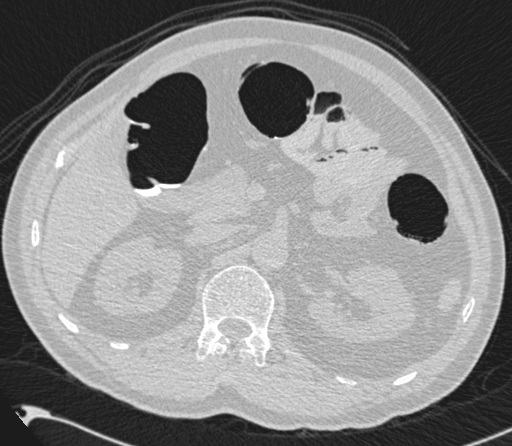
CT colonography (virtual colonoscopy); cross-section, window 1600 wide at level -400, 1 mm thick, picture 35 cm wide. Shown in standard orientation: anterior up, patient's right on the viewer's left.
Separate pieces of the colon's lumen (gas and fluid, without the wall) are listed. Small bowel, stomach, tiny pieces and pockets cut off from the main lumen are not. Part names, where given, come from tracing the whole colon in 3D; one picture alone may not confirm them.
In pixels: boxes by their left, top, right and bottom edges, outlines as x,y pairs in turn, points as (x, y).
The fluid lies against the posterior wall of the bowel, so the patient is supine.
Level: about 13 cm above the iliac crests. Colon lumen: 3 pieces.
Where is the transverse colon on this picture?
On the patient's left, (l=239, t=63, r=313, b=136), 4.4 cm wide, gas only.
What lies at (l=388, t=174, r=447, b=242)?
Descending colon, 3.5 cm wide, gas-filled, no fluid.
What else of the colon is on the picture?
Right colic (hepatic) flexure running into the ascending colon, on the patient's right, (l=125, t=73, r=207, b=197), 4.2 cm wide, about 5% fluid, tagged bright, near 790 HU, fluid at (l=133, t=180, r=180, b=197).
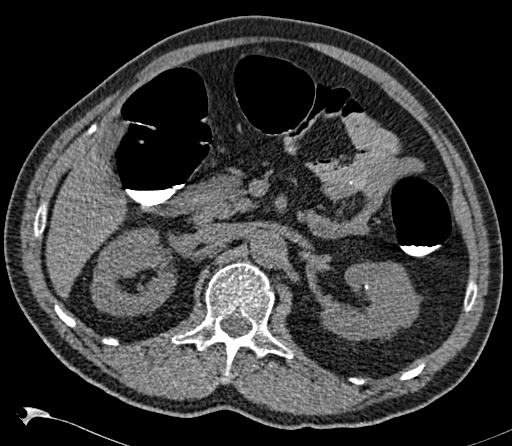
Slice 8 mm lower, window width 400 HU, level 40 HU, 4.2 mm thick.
Colon lumen: 3 pieces.
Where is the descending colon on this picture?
On the patient's left, (l=393, t=180, r=449, b=255), 3.6 cm wide, about 10% fluid, contrast-tagged, about 960 HU, up to 10 mm deep, fluid at (l=402, t=242, r=439, b=255).
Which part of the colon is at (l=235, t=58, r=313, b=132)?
Transverse colon, 4.7 cm wide, gas only.
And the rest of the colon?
Right colic (hepatic) flexure running into the ascending colon, on the patient's right, (l=119, t=69, r=210, b=205), 4.0 cm wide, 10% of it is fluid, tagged bright, near 970 HU, fluid at (l=125, t=182, r=184, b=205).
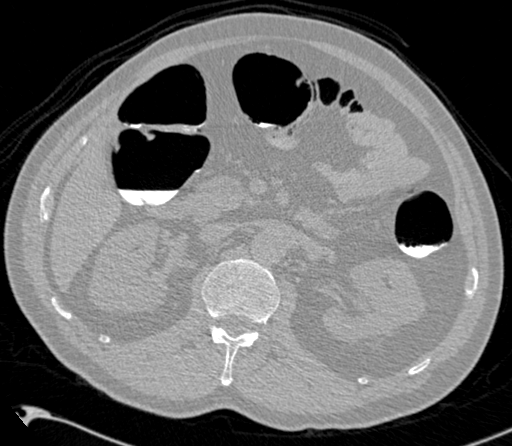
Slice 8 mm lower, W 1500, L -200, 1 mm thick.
The open lumen of the colon shows in 4 places.
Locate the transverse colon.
Near the midline, (l=233, t=53, r=310, b=127), 4.1 cm wide, a little fluid, tagged (700 HU), up to 4 mm deep, fluid at (l=257, t=122, r=273, b=127).
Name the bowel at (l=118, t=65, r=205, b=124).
Right colic (hepatic) flexure, 3.8 cm wide, gas only.
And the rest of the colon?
Right colic (hepatic) flexure running into the ascending colon, on the patient's right, (l=112, t=129, r=209, b=205), 4.3 cm wide, about 15% fluid, contrast-tagged, about 940 HU, up to 12 mm deep, fluid at (l=119, t=188, r=177, b=205).
Descending colon, on the patient's left, (l=395, t=192, r=452, b=257), 3.6 cm wide, about 15% fluid, tagged bright, near 980 HU, up to 12 mm deep, fluid at (l=399, t=241, r=445, b=257).